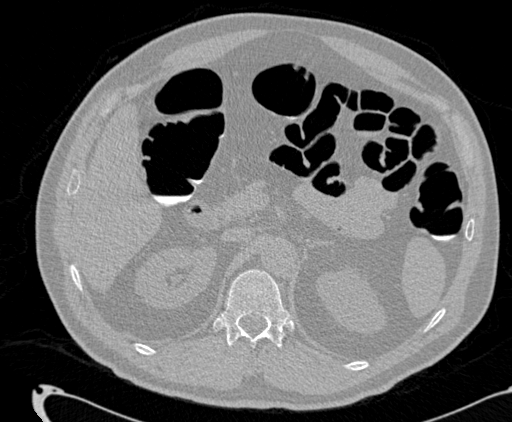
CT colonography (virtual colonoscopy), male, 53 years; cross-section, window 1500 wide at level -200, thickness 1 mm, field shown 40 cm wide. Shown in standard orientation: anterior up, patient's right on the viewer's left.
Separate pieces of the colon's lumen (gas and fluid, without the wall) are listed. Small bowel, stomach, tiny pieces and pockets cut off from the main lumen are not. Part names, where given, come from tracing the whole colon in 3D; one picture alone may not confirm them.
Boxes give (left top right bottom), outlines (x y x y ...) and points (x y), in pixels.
Position: supine (face up), as the fluid layers on the posterior side.
The slice lies about 16 cm above the top of the iliac crests. 4 separate pieces of colon lumen.
1. Hepatic flexure, on the patient's right: outline (218 113 222 114 223 129 217 136 208 166 200 178 185 178 192 187 190 197 176 203 161 203 153 197 147 181 143 161 151 157 143 153 143 142 154 140 149 133 158 124 165 127 168 123 181 122 187 125 196 117); 4.2 cm wide; 5% of it is fluid, contrast-tagged, about 780 HU, up to 9 mm deep, fluid at (153 193 190 204).
2. Transverse colon near the hepatic flexure, on the patient's right: (155 69 221 113); 3.1 cm wide; filled with gas.
3. Transverse colon, near the midline: (252 64 314 115); 3.6 cm wide; filled with gas.
4. Descending colon, on the patient's left: (410 163 461 240); 2.6 cm wide; fluid fills about 5%, tagged (580 HU), up to 6 mm deep, fluid at (433 233 455 240).